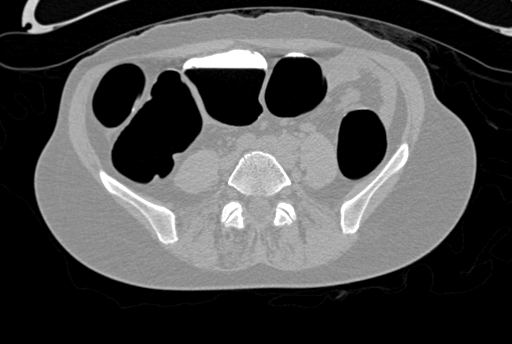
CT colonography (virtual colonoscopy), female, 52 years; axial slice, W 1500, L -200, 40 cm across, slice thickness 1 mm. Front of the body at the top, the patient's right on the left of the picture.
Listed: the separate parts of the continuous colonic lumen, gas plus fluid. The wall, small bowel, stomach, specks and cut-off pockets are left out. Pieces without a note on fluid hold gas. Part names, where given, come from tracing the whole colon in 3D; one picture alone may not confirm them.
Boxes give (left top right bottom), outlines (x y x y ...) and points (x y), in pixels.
The fluid lies against the anterior wall of the bowel, so the patient is prone (face down).
The slice lies about 2 cm below the top of the iliac crests. Colon lumen: 5 pieces.
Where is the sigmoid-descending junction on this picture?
On the patient's left, (337 110 386 178), 3.7 cm wide.
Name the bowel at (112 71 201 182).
Ascending colon, 4.6 cm wide.
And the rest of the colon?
Transverse colon, on the patient's right, (93 64 144 126), 3.0 cm wide.
Cecum, near the midline, (184 49 265 125), 4.8 cm wide, about 30% fluid, contrast-tagged, about 820 HU, up to 18 mm deep, fluid at (184 49 265 71).
Transverse colon, on the patient's left, (265 53 326 116), 4.2 cm wide, under 5% fluid, tagged bright, near 880 HU, up to 4 mm deep, fluid at (287 53 304 57).